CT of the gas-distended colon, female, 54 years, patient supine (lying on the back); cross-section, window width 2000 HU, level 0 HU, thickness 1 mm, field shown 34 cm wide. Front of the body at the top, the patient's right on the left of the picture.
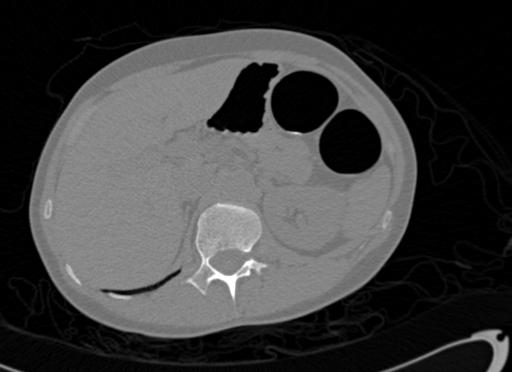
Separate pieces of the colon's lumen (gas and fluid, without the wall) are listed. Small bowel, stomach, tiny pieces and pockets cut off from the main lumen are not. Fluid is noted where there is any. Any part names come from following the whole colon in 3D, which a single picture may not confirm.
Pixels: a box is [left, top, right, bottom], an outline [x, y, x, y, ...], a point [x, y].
Height: about 9 cm above the top of the iliac crests. 2 separate pieces of colon lumen.
1. Transverse colon near the splenic flexure, on the patient's left: [272, 71, 337, 132]; 3.9 cm wide.
2. Descending colon near the splenic flexure, on the patient's left: [320, 110, 380, 172]; 3.8 cm wide.